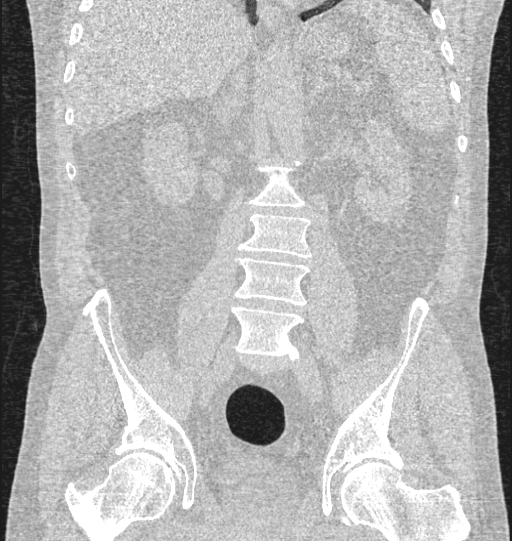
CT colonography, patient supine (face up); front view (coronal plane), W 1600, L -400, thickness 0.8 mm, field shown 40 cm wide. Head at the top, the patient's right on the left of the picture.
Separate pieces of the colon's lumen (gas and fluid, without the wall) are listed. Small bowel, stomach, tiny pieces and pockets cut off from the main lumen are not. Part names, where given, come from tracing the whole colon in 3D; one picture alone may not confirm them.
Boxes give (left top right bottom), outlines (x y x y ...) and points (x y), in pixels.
The open lumen of the colon shows in 2 places.
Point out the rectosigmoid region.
Near the midline, (226 385 283 444), 4.2 cm wide, no fluid.
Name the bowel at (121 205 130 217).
Ascending colon, 0.5 cm wide, both gas and fluid.